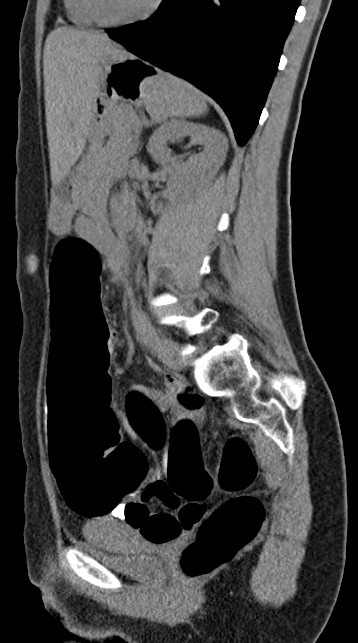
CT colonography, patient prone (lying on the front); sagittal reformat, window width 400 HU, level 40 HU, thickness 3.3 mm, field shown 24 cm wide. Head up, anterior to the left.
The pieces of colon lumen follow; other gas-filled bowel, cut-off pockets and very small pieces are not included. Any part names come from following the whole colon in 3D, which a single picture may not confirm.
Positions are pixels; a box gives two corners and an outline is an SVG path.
The plane lies 4 cm left of the midline. The open lumen of the colon shows in 5 places.
| Part | Place | Width | Content |
| --- | --- | --- | --- |
| transverse colon | outline M69 239L87 244L98 261V300L107 331V407L115 419L117 435L115 443L102 449L99 458L104 461L121 445L130 444L144 466L133 488L124 492L108 511L95 514L81 513L69 505L50 460L47 385L53 339L51 265L60 244Z | 4.2 cm | gas, with bright residue at its wall |
| sigmoid colon | outline M135 396L141 397L148 402L157 412L161 429L159 443H150L138 431L133 423L129 410V402L132 397Z | 1.7 cm | no fluid |
| sigmoid colon | outline M182 424L190 425L196 435L201 467L209 479L208 491L197 499H190L173 488L169 480V467L164 463L166 453L170 452L174 444L173 434Z | 2.3 cm | a little fluid, up to 4 mm deep, fluid at x1=164 y1=453 x2=169 y2=466 |
| rectum | outline M239 498H251L262 509V518L255 533L225 561L205 572H189L184 567V557L199 540L202 526L225 504Z | 2.8 cm | gas only |
| sigmoid colon | x1=221 y1=439 x2=255 y2=488 | 2.2 cm | gas only |